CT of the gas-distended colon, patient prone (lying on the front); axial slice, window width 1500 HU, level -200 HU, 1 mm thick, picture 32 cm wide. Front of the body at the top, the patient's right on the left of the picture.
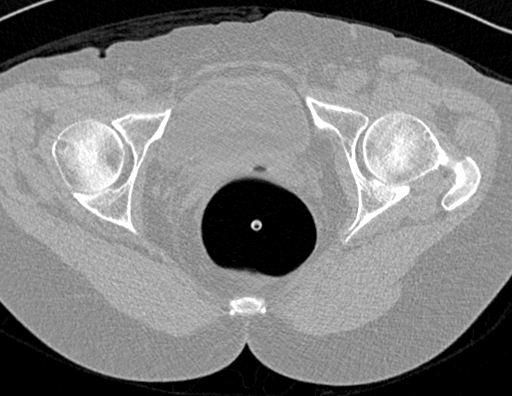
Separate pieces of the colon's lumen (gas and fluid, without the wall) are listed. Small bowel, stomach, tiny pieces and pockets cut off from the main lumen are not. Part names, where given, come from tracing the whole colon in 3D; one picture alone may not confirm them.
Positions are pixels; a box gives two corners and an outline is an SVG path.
Height: about 14 cm below the iliac crests. Colon lumen: one piece.
1. Rectum, near the midline: x1=202 y1=180 x2=315 y2=275; 5.5 cm wide; gas only.